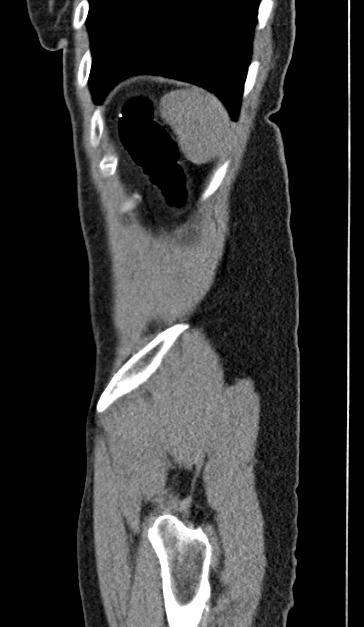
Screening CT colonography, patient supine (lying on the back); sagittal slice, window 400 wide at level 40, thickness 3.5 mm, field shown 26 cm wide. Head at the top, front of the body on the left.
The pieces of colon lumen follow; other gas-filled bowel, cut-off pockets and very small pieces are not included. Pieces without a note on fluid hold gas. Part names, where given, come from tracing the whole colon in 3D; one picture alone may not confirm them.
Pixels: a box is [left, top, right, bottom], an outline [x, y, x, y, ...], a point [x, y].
The plane lies 11 cm left of the midline. One piece of colon lumen.
1. Descending colon near the splenic flexure: outline [135, 104, 143, 105, 148, 112, 148, 119, 162, 130, 173, 145, 173, 163, 180, 180, 179, 191, 175, 196, 153, 179, 152, 173, 134, 158, 122, 138, 122, 119, 127, 109]; 2.7 cm wide.